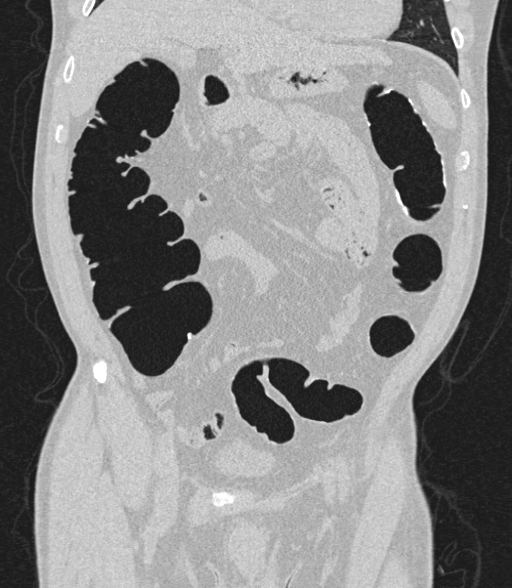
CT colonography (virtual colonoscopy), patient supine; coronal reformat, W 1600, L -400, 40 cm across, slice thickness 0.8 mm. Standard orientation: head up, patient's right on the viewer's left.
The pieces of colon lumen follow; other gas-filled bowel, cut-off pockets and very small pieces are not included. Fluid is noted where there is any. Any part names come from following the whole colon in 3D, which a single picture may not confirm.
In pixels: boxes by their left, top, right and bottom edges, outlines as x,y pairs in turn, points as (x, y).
The open lumen of the colon shows in 6 places.
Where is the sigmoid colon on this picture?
Near the midline, outline (257,361,262,363,262,369,261,374,256,374,255,377,263,387,265,395,282,408,292,421,292,435,286,441,276,442,269,438,265,431,258,431,255,425,242,417,236,402,232,390,236,375,244,367), 2.5 cm wide; on the patient's left, outline (272,359,284,359,301,365,308,372,303,381,304,388,316,380,324,380,327,382,327,390,334,385,356,390,361,396,359,408,330,421,300,415,286,396,271,383,267,362), 2.7 cm wide.
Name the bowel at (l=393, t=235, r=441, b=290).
Descending colon, 3.3 cm wide.
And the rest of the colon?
Stretch from the right colic (hepatic) flexure to the cecum, on the patient's right, outline (146,58,174,74,178,98,164,131,157,136,140,131,150,142,144,151,114,160,129,165,121,176,137,167,149,179,146,192,126,208,154,195,166,204,159,216,169,211,180,218,182,234,166,245,192,241,199,262,195,273,161,289,196,282,211,301,205,325,186,333,173,363,156,375,137,370,111,330,132,306,100,317,91,276,100,263,89,263,80,244,84,234,73,232,69,197,77,192,68,184,77,142,87,127,97,127,90,121,107,124,96,109,100,95,133,62,147,67), 5.6 cm wide.
Descending colon near the left colic (splenic) flexure, on the patient's left, outline (375,86,382,86,376,97,395,91,407,99,439,155,444,194,441,202,428,206,438,209,425,219,410,214,395,185,394,173,405,166,390,168,376,150,364,109,368,91), 4.1 cm wide, gas, with bright residue at its wall.
Sigmoid-descending junction, on the patient's left, (l=370, t=317, r=413, b=357), 2.8 cm wide.